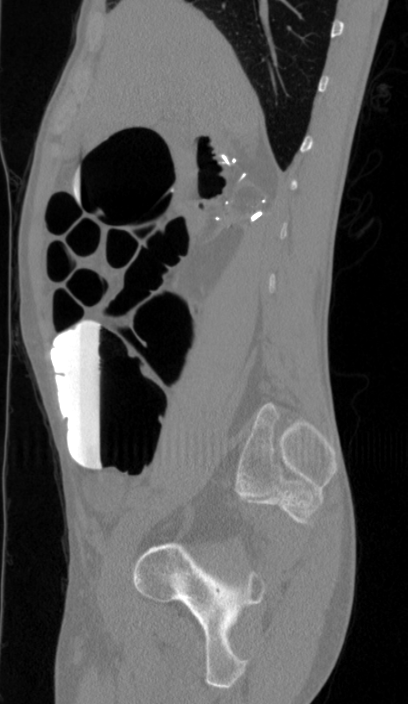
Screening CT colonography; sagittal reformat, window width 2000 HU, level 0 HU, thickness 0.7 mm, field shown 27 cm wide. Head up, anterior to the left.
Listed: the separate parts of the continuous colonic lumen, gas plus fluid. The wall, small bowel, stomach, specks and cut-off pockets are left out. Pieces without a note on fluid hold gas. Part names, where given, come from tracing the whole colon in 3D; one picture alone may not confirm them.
Pixels: a box is [left, top, right, bottom], an outline [x, y, x, y, ...], a point [x, y].
The fluid lies against the anterior wall of the bowel, so the patient is prone (lying on the front).
The plane lies 4 cm right of the midline. 3 separate pieces of colon lumen.
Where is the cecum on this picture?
[50, 324, 165, 473], 6.2 cm wide, 50% of it is fluid, contrast-tagged, about 1000 HU, up to 37 mm deep, fluid at [50, 324, 104, 468].
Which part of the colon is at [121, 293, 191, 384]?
Ascending colon near the cecum, 3.5 cm wide.
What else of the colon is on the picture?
Transverse colon, [73, 127, 174, 224], 5.4 cm wide, a little fluid, tagged (450 HU), up to 6 mm deep, fluid at [73, 167, 81, 202].